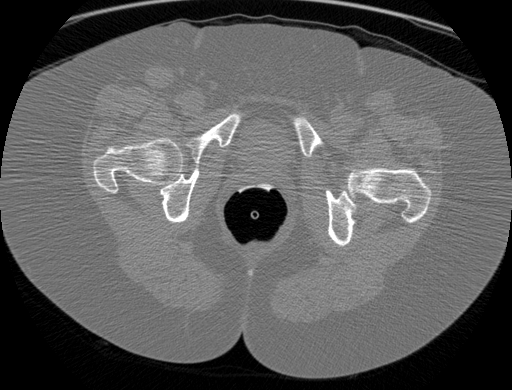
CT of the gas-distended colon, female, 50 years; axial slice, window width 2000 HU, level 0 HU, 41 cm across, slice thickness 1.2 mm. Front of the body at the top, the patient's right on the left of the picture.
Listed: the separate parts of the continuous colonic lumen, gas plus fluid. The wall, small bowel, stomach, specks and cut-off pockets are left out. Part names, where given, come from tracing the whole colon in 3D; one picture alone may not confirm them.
In pixels: boxes by their left, top, right and bottom edges, outlines as x,y pairs in turn, points as (x, y).
The fluid lies against the anterior wall of the bowel, so the patient is prone.
Level: about 15 cm below the top of the iliac crests. One piece of colon lumen.
1. Rectum, near the midline: (l=224, t=184, r=286, b=242); 4.2 cm wide; about 5% fluid, tagged (510 HU), up to 8 mm deep, fluid at (l=238, t=184, r=273, b=193).